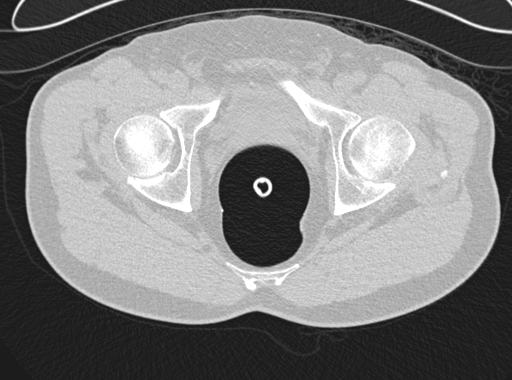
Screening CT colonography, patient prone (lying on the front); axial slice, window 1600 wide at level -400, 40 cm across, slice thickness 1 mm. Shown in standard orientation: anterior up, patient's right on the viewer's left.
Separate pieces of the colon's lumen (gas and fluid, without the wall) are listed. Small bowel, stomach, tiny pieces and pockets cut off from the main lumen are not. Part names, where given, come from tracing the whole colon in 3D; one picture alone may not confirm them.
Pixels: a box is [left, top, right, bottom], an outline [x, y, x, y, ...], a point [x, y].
Level: about 13 cm below the top of the iliac crests. The open lumen of the colon shows in one place.
Rectum, near the midline, at [219, 146, 309, 266] (without the non-lumen island at outline [261, 175, 268, 177, 273, 185, 271, 193, 264, 198, 259, 197, 252, 188, 252, 182]): 5.3 cm wide, gas, with bright residue at its wall.